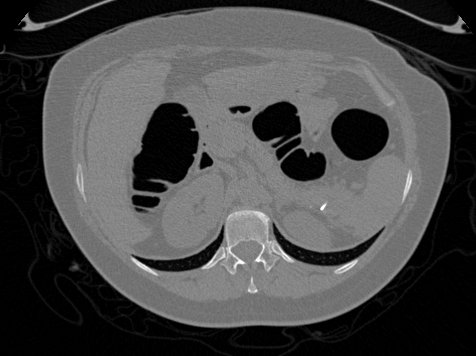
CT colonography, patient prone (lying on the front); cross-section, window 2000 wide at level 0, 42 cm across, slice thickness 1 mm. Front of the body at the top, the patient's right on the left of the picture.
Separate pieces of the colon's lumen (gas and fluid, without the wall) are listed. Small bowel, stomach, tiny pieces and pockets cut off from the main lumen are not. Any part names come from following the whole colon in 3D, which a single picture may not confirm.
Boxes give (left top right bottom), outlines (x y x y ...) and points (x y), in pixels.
Level: about 13 cm above the top of the iliac crests. The open lumen of the colon shows in 6 places.
Right colic (hepatic) flexure, on the patient's right, at (132 195 158 206): 0.8 cm wide, no fluid. Transverse colon running into the right colic (hepatic) flexure, on the patient's right, at (133 103 197 191): 4.5 cm wide, gas only. Transverse colon, on the patient's left, at (253 102 300 146): 2.8 cm wide, gas only. Transverse colon, on the patient's left, at outline (297 138 299 138 300 140 299 143 288 150 279 159 276 151 285 144): 0.7 cm wide, no fluid. Transverse colon near the left colic (splenic) flexure, on the patient's left, at (281 149 325 180): 2.2 cm wide, filled with gas. Descending colon near the left colic (splenic) flexure, on the patient's left, at (332 109 387 159): 4.2 cm wide, no fluid.
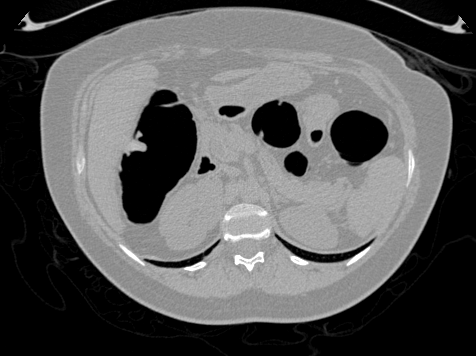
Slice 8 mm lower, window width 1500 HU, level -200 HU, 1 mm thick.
Colon lumen: 4 pieces.
Transverse colon running into the right colic (hepatic) flexure, on the patient's right, at outline (161 90 170 91 176 100 161 103 160 107 184 105 190 112 195 127 195 151 187 171 165 193 155 216 147 222 135 222 123 206 122 160 124 154 128 157 132 152 147 150 147 144 139 140 143 133 139 129 135 132 152 96): 4.5 cm wide, filled with gas. Transverse colon, on the patient's left, at (252 101 299 147): 3.1 cm wide, no fluid. Transverse colon near the left colic (splenic) flexure, on the patient's left, at (285 152 306 175): 1.8 cm wide, filled with gas. Descending colon near the left colic (splenic) flexure, on the patient's left, at (331 111 387 164): 4.2 cm wide, filled with gas.
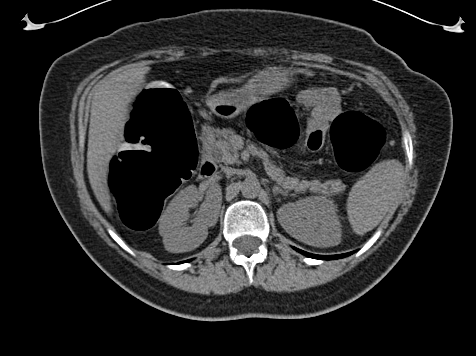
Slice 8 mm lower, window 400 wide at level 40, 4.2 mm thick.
4 separate pieces of colon lumen.
Transverse colon running into the right colic (hepatic) flexure, on the patient's right, at outline (159 80 171 84 185 104 182 110 191 121 196 161 193 168 188 168 189 176 179 175 177 186 162 197 155 221 137 229 121 217 110 182 111 164 114 159 119 164 123 162 122 152 153 151 151 144 142 142 146 140 143 134 136 141 129 141 126 131 141 95 140 87): 4.7 cm wide, a little fluid, not tagged, about 80 HU, up to 12 mm deep, fluid at (139 80 175 93). Transverse colon, near the midline, at (247 108 254 125): 0.5 cm wide, no fluid. Transverse colon, on the patient's left, at (254 99 297 147): 3.3 cm wide, filled with gas. Descending colon, on the patient's left, at (331 113 383 170): 4.0 cm wide, filled with gas.